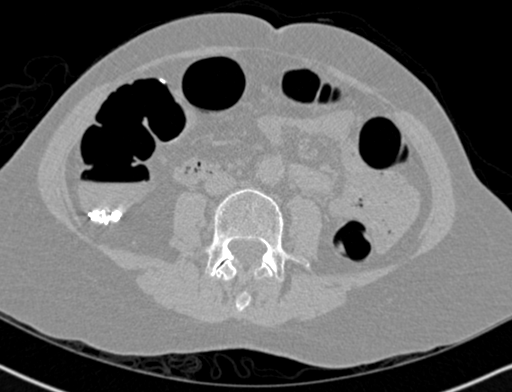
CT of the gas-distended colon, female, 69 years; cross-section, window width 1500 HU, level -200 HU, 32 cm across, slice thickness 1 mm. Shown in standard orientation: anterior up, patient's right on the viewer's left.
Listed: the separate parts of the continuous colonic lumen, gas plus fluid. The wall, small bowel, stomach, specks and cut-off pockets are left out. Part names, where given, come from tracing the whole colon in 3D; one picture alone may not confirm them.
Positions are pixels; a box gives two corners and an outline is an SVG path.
Position: supine (lying on the back), as the fluid layers on the back side.
Level: about 2 cm above the top of the iliac crests. 6 separate pieces of colon lumen.
Transverse colon running into the hepatic flexure, on the patient's right, at outline M146 79L166 86L183 113L184 124L177 135L162 140L151 129L148 118L142 117L140 122L153 139L154 148L143 160L133 155L130 166L146 168L150 189L117 220L100 224L90 215L79 192L83 172L93 167L84 161L82 139L91 126H102L96 115L111 93Z: 3.5 cm wide, fluid fills about 25%, up to 29 mm deep, fluid at x1=79 y1=178 x2=150 y2=224. Transverse colon, near the midline, at x1=183 y1=57 x2=244 y2=109: 3.3 cm wide, gas-filled, no fluid. Transverse colon, on the patient's left, at x1=283 y1=70 x2=319 y2=101: 1.9 cm wide, gas-filled, no fluid. Transverse colon, on the patient's left, at x1=320 y1=85 x2=330 y2=101: 0.6 cm wide, filled with gas. Descending colon, on the patient's left, at outline M352 221L362 225L364 229L360 231L361 234L369 244V250L367 254L360 259L351 258L347 254L345 246L340 239L335 242L334 241L338 231Z: 1.4 cm wide, no fluid. Transverse colon, on the patient's left, at x1=359 y1=117 x2=399 y2=168: 2.5 cm wide, filled with gas.